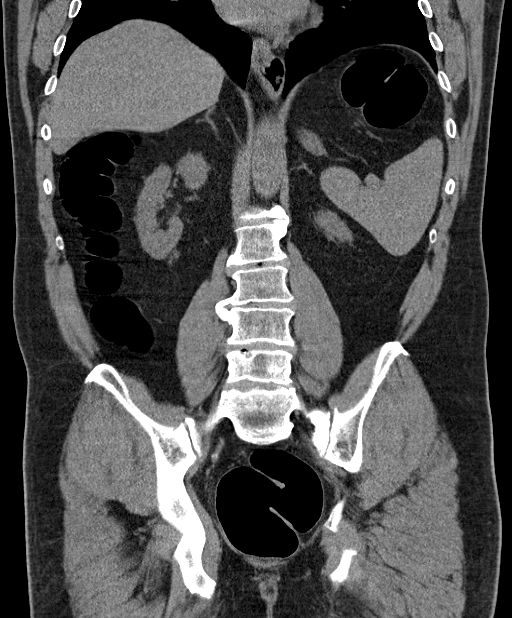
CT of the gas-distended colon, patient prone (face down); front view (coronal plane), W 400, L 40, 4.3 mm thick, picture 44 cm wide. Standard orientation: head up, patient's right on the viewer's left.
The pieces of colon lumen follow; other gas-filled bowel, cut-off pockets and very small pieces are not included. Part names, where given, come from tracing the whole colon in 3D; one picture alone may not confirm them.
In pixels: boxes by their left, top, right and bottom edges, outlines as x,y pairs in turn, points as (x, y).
The open lumen of the colon shows in 6 places.
1. Loop of colon, on the patient's right: outline (106,134,122,135,130,146,120,162,103,153,112,169,109,173,94,172,111,183,110,193,94,195,114,204,119,220,112,230,80,221,82,216,74,214,67,206,60,186,62,168,71,159,70,154,80,145); 3.2 cm wide; gas only.
2. Loop of colon, on the patient's right: (l=89, t=262, r=118, b=290); 2.4 cm wide; gas only.
3. Loop of colon, on the patient's right: (l=90, t=236, r=114, b=255); 1.7 cm wide; gas-filled, no fluid.
4. Loop of colon, on the patient's right: (l=93, t=299, r=149, b=346); 3.4 cm wide; gas-filled, no fluid.
5. Loop of colon, near the midline: (l=217, t=451, r=321, b=556); 4.4 cm wide; filled with gas.
6. Loop of colon, on the patient's left: (l=342, t=51, r=425, b=126); 3.5 cm wide; filled with gas.